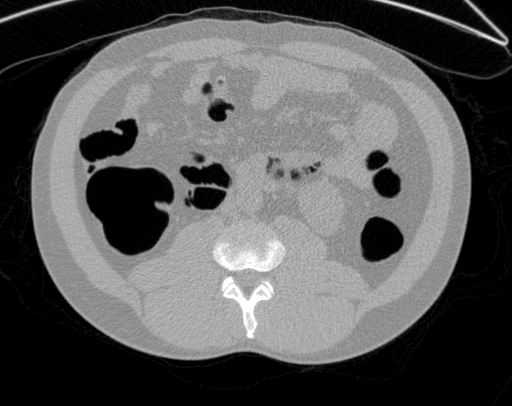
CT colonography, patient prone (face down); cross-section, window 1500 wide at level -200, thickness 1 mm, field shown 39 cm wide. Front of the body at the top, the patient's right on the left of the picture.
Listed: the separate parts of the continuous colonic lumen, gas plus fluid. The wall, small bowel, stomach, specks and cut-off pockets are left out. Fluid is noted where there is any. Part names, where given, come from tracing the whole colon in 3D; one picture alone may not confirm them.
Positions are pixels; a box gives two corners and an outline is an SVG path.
Level: about 7 cm above the top of the iliac crests. Colon lumen: 5 pieces.
1. Cecum near the ascending colon, on the patient's right: x1=87 y1=167 x2=172 y2=254; 4.7 cm wide.
2. Transverse colon, near the midline: x1=209 y1=103 x2=230 y2=120; 1.0 cm wide.
3. Descending colon, on the patient's left: x1=361 y1=217 x2=402 y2=260; 2.8 cm wide.
4. Transverse colon, on the patient's left: x1=368 y1=152 x2=386 y2=168; 1.1 cm wide.
5. Transverse colon, on the patient's left: x1=374 y1=169 x2=399 y2=196; 1.7 cm wide.